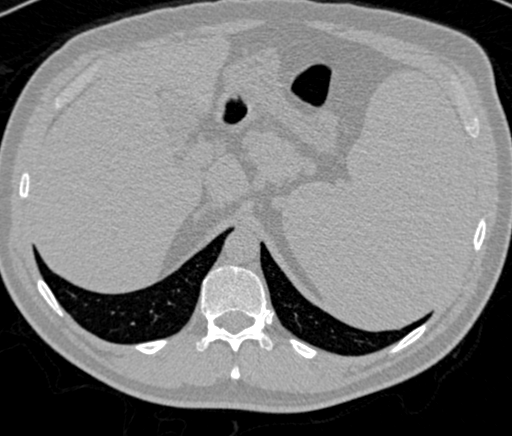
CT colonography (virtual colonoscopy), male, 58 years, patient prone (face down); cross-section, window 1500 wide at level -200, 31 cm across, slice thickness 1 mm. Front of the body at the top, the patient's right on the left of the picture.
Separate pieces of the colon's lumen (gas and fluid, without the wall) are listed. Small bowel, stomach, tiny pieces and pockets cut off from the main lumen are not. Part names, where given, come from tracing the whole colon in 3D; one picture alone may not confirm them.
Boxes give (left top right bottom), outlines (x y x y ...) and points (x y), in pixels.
Height: about 16 cm above the iliac crests. The open lumen of the colon shows in one place.
1. Colonic loop, on the patient's left: (292 65 330 105); 1.9 cm wide; gas only.